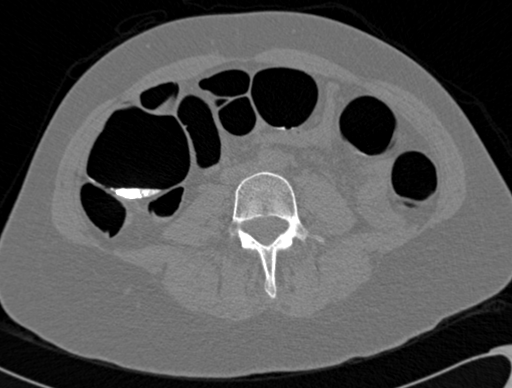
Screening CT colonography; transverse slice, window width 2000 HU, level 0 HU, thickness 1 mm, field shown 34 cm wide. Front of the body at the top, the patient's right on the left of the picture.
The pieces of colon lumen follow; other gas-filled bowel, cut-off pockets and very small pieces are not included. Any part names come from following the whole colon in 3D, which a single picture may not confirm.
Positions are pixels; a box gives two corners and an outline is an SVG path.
The fluid lies against the posterior wall of the bowel, so the patient is supine (lying on the back).
Height: about 2 cm above the top of the iliac crests. 4 separate pieces of colon lumen.
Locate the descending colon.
On the patient's left, x1=392 y1=152 x2=436 y2=199, 2.9 cm wide, gas only.
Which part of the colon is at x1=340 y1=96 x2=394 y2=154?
Transverse colon, 3.4 cm wide, gas only.
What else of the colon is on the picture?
Cecum, on the patient's right, x1=87 y1=107 x2=189 y2=199, 5.6 cm wide, about 5% fluid, contrast-tagged, about 1450 HU, up to 9 mm deep, fluid at x1=114 y1=186 x2=158 y2=199.
Transverse colon, near the midline, x1=251 y1=68 x2=317 y2=128, 3.9 cm wide, gas-filled, no fluid.